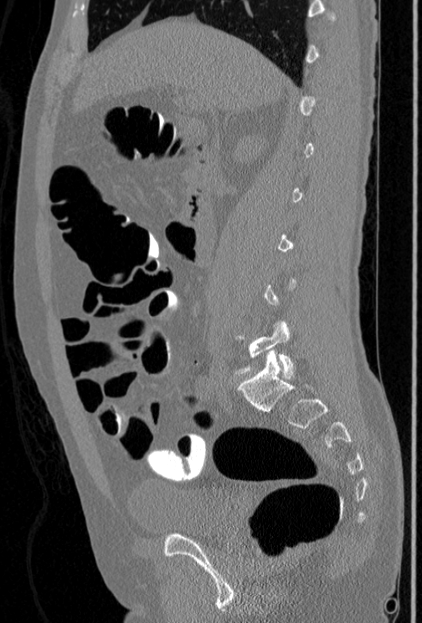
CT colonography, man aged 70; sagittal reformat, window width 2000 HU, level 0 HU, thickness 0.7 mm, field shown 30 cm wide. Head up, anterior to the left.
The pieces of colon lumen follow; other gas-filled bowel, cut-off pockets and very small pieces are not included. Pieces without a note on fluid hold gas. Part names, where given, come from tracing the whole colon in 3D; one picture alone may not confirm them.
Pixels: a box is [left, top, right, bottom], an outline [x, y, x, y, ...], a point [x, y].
Position: supine (face up), as the fluid layers on the posterior side.
The plane lies 3 cm right of the midline. The open lumen of the colon shows in 6 places.
Transverse colon at outline [63, 166, 83, 172, 100, 199, 114, 209, 112, 213, 129, 218, 120, 222, 121, 227, 134, 223, 152, 234, 158, 247, 159, 267, 147, 269, 150, 262, 157, 260, 147, 257, 123, 281, 122, 271, 114, 273, 109, 283, 93, 274, 88, 263, 78, 257, 63, 237, 72, 228, 58, 226, 69, 218, 58, 219, 51, 210, 53, 205, 67, 201, 52, 201, 50, 197, 52, 176]: 3.7 cm wide, about 5% fluid, tagged (1290 HU), up to 9 mm deep, fluid at [147, 234, 159, 267]. Right colic (hepatic) flexure at outline [136, 106, 149, 109, 150, 121, 154, 113, 156, 114, 158, 137, 166, 124, 176, 127, 176, 132, 163, 153, 157, 155, 150, 152, 143, 158, 135, 146, 132, 158, 129, 158, 113, 141, 112, 134, 105, 124, 107, 115, 114, 108, 122, 108, 124, 115, 128, 117, 129, 109]: 2.3 cm wide, gas, with bright residue at its wall. Cecum at [120, 320, 142, 336]: 1.0 cm wide. Sigmoid colon at [195, 412, 209, 427]: 0.9 cm wide. Rectosigmoid region at [213, 428, 315, 480]: 3.7 cm wide. Rectum at [249, 485, 343, 554]: 4.0 cm wide, under 5% fluid, contrast-tagged, about 580 HU, up to 4 mm deep, fluid at [338, 497, 343, 518].